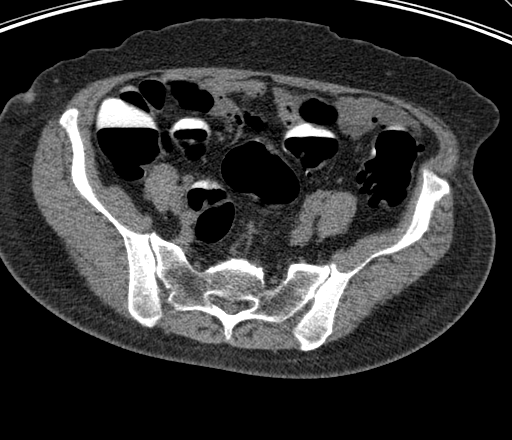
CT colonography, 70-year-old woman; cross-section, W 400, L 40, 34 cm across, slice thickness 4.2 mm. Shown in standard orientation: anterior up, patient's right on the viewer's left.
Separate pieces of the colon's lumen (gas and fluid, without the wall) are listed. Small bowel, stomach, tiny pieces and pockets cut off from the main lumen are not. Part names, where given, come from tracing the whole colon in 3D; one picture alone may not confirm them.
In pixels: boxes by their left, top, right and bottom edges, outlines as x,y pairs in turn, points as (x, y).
The fluid lies against the front wall of the bowel, so the patient is prone.
The slice lies about 5 cm below the iliac crests. Colon lumen: 4 pieces.
| Part | Side | Place | Width | Content |
| --- | --- | --- | --- | --- |
| cecum | on the patient's right | (l=98, t=98, r=157, b=176) | 3.6 cm | fluid fills about 45%, tagged bright, near 260 HU, up to 22 mm deep, fluid at (l=98, t=98, r=157, b=130) |
| sigmoid colon | near the midline | (l=223, t=143, r=296, b=201) | 3.0 cm | filled with gas |
| sigmoid colon | on the patient's left | outline (301,124,309,124,316,129,327,130,334,136,334,149,329,152,323,151,319,160,314,165,307,165,305,163,309,157,306,142,302,141,297,147,296,152,294,152,286,136,292,127) | 1.6 cm | 45% of it is fluid, contrast-tagged, about 290 HU, up to 11 mm deep, fluid at (l=286, t=124, r=334, b=140) |
| sigmoid-descending junction | on the patient's left | outline (386,127,400,129,397,132,410,138,416,148,407,169,407,182,399,190,399,199,392,201,383,196,372,205,370,201,378,196,375,189,380,183,377,179,373,179,365,188,375,172,371,168,368,169,367,165,377,159,377,143,382,135,388,132,384,131) | 2.5 cm | a little fluid, up to 3 mm deep, fluid at (l=384, t=127, r=400, b=131) |